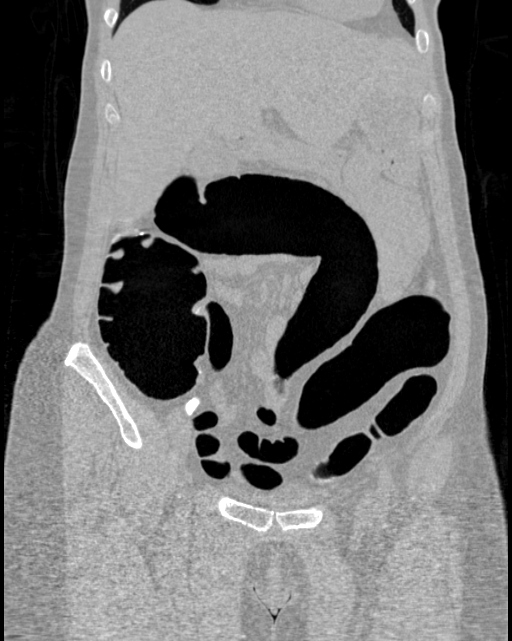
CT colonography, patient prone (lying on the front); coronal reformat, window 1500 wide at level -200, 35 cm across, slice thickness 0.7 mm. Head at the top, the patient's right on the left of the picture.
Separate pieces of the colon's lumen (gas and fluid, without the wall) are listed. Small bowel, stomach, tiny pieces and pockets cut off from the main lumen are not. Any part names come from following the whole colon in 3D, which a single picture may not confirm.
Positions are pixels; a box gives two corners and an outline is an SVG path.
5 separate pieces of colon lumen.
Stretch from the ascending colon to the cecum, on the patient's right, at x1=98 y1=235 x2=205 y2=398: 5.9 cm wide, gas, with bright residue at its wall. Transverse colon, across the midline, at outline M244 175L287 178L329 192L361 218L375 249L377 278L364 312L348 332L286 377L276 370V349L318 271L322 256L203 252L164 232L155 222L156 205L176 179L191 178L197 200L204 205L208 184Z: 5.3 cm wide, gas-filled, no fluid. Transverse colon, on the patient's left, at outline M409 296L430 297L449 316L444 356L433 365L413 366L394 374L370 397L331 422L316 428L303 426L298 413L307 381L320 366L353 344L371 316Z: 4.6 cm wide, filled with gas. Sigmoid colon, on the patient's left, at outline M361 433L370 440V443L367 451L359 461L342 474L325 475L322 469L330 461V456L338 444L344 439Z: 1.8 cm wide, no fluid. Sigmoid colon, on the patient's left, at outline M420 375H426L435 381V392L419 415L411 419L400 431L388 435L380 428L376 417L402 389L407 380Z: 2.1 cm wide, gas-filled, no fluid.